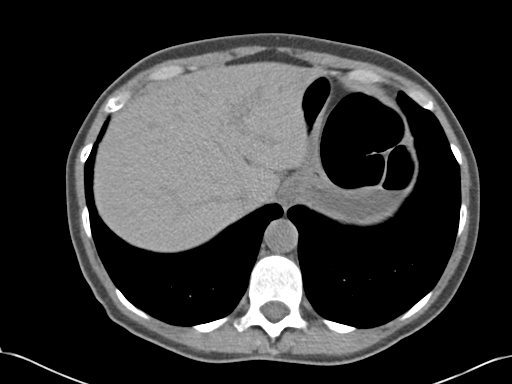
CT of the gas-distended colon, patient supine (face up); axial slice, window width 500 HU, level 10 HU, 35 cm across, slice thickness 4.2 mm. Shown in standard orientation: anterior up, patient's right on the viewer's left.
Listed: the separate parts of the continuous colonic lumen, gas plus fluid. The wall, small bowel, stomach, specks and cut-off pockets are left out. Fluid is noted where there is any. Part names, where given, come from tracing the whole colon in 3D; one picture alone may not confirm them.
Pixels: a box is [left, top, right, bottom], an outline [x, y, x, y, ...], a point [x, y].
Level: about 17 cm above the top of the iliac crests. Colon lumen: one piece.
| Part | Side | Place | Width |
| --- | --- | --- | --- |
| splenic flexure | on the patient's left | [322, 95, 401, 186] | 3.8 cm |